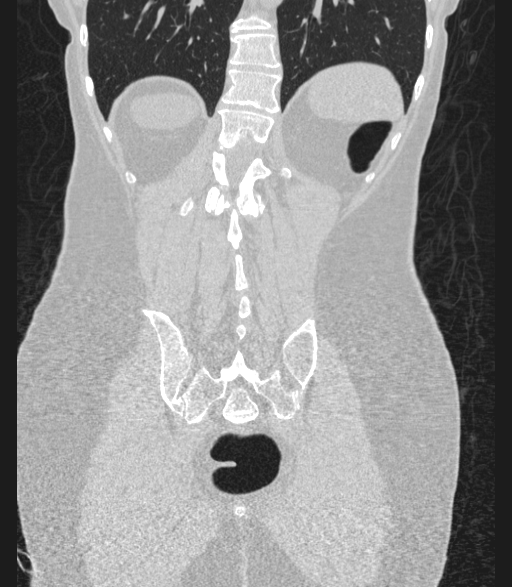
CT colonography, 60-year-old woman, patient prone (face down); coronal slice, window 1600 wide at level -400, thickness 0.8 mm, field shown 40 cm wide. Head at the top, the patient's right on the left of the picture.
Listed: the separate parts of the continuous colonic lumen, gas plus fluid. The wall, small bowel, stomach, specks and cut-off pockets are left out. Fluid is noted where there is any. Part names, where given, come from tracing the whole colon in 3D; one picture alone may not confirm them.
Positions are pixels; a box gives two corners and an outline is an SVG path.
Colon lumen: 2 pieces.
Rectum near the sigmoid colon, near the midline, at x1=211 y1=435 x2=279 y2=493: 3.4 cm wide. Descending colon, on the patient's left, at outline M374 122H388L390 124L389 129L379 148L367 163V167L364 170L355 171L348 153L350 139L361 126Z: 2.3 cm wide.